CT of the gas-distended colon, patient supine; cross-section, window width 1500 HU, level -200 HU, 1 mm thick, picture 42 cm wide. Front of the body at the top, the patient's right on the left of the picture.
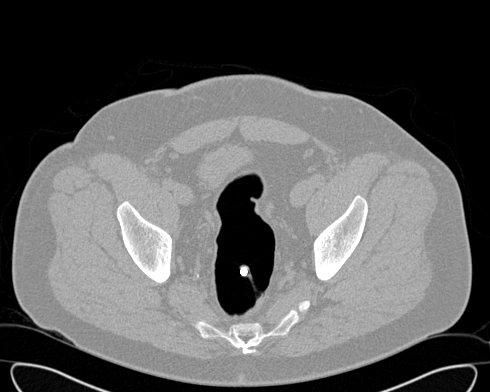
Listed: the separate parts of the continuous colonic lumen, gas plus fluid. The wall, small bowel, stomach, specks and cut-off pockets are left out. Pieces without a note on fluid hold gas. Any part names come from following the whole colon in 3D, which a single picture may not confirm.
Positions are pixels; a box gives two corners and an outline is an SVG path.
Level: about 10 cm below the iliac crests. One piece of colon lumen.
| Part | Side | Place | Width | Content |
| --- | --- | --- | --- | --- |
| rectum near the sigmoid colon | near the midline | x1=215 y1=175 x2=274 y2=314 | 4.9 cm | gas-filled; some tagged residue lies along the wall |